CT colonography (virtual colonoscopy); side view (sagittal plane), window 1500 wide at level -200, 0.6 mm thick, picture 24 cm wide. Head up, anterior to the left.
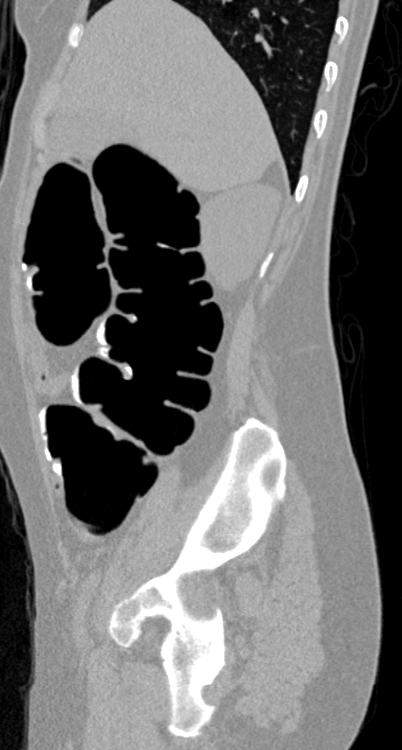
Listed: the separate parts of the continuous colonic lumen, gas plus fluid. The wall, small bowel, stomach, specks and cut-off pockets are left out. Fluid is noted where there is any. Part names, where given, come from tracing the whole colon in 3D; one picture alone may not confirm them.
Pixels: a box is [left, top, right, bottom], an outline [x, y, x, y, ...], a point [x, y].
The fluid lies against the anterior wall of the bowel, so the patient is prone.
The plane lies 7 cm right of the midline. Colon lumen: 3 pieces.
| Part | Place | Width | Content |
| --- | --- | --- | --- |
| transverse colon near the right colic (hepatic) flexure | [22, 164, 110, 345] | 4.3 cm | a little fluid, tagged (570 HU), up to 5 mm deep, fluid at [27, 272, 35, 290] |
| cecum | outline [50, 406, 79, 408, 115, 441, 129, 441, 142, 449, 144, 466, 156, 467, 150, 487, 142, 495, 137, 493, 119, 524, 106, 532, 97, 533, 95, 529, 99, 526, 76, 517, 67, 506, 64, 477, 53, 468, 62, 460, 48, 459, 44, 450, 40, 413, 43, 407] | 4.5 cm | about 5% fluid, contrast-tagged, about 560 HU, fluid at [40, 407, 52, 459] and [53, 463, 62, 476] |
| ascending colon near the cecum | outline [114, 145, 151, 158, 175, 180, 177, 193, 189, 191, 195, 198, 197, 244, 155, 245, 200, 255, 202, 275, 187, 282, 208, 284, 211, 295, 198, 304, 215, 303, 222, 321, 215, 349, 196, 347, 211, 358, 209, 371, 175, 372, 207, 383, 206, 405, 196, 410, 162, 400, 193, 422, 184, 442, 166, 454, 155, 453, 112, 421, 102, 403, 78, 402, 73, 394, 75, 367, 89, 358, 115, 366, 124, 380, 134, 375, 127, 361, 102, 356, 100, 348, 112, 346, 97, 338, 102, 322, 115, 314, 130, 324, 138, 320, 116, 301, 120, 294, 143, 291, 121, 286, 109, 263, 111, 249, 128, 247, 115, 242, 124, 233, 109, 230, 93, 165] | 4.3 cm | under 5% fluid, tagged (620 HU), up to 7 mm deep, fluid at [97, 322, 108, 345], [99, 348, 110, 357] and [72, 365, 83, 402] |